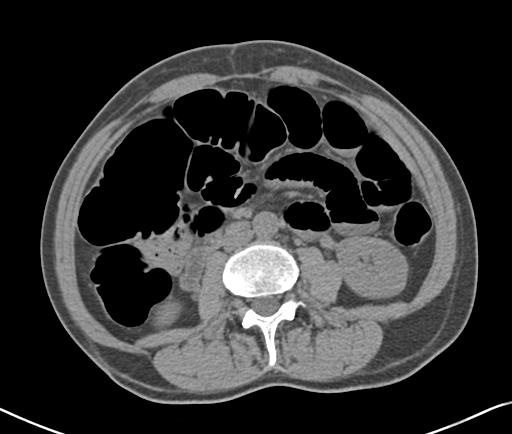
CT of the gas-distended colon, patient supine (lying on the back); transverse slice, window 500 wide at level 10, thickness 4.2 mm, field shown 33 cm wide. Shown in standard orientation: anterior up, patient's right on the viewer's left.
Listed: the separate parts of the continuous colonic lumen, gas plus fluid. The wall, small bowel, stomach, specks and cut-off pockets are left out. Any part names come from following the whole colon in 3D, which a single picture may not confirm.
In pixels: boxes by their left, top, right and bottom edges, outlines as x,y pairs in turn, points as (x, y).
The slice lies about 4 cm above the top of the iliac crests. The open lumen of the colon shows in 5 places.
1. Loop of colon, on the patient's right: outline (154,121,175,125,190,143,180,186,173,192,177,197,175,216,161,231,151,228,145,235,137,229,133,235,119,240,92,242,79,224,86,198,95,188,102,187,106,165,126,138); 4.6 cm wide; filled with gas.
2. Loop of colon, on the patient's right: outline (117,246,135,250,142,264,140,273,160,270,169,278,166,293,148,307,139,323,125,324,115,319,98,290,105,281,92,278,99,258); 3.1 cm wide; no fluid.
3. Loop of colon, on the patient's right: (l=175, t=90, r=252, b=146); 2.8 cm wide; gas-filled, no fluid.
4. Loop of colon, near the midline: outline (259,105,262,111,269,112,280,121,284,130,284,139,279,144,270,147,260,159,254,159,254,151,251,147,250,138,255,126,256,113); 1.9 cm wide; filled with gas.
5. Loop of colon, on the patient's left: (l=396, t=204, r=430, b=244); 1.9 cm wide; no fluid.